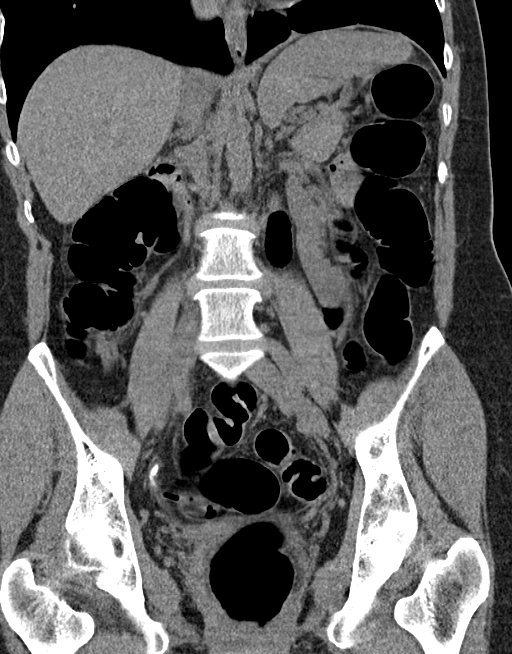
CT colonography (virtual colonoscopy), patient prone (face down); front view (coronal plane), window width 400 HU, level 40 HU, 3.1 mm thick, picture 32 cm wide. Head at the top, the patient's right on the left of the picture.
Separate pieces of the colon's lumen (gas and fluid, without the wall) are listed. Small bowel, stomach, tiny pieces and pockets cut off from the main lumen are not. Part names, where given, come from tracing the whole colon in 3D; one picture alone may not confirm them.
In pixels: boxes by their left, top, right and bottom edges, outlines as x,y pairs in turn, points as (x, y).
Colon lumen: 11 pieces.
| Part | Side | Place | Width | Content |
| --- | --- | --- | --- | --- |
| ascending colon | on the patient's right | (l=65, t=284, r=128, b=328) | 2.3 cm | gas-filled, no fluid |
| hepatic flexure running into the ascending colon | on the patient's right | outline (137,179,147,179,152,187,157,183,164,189,173,211,174,242,160,250,157,246,163,230,147,245,144,232,139,229,132,242,144,248,142,259,136,264,127,260,129,268,118,265,115,269,129,276,131,282,124,288,105,279,81,277,73,269,70,250,73,246,90,248,92,244,74,238,76,225,105,198,118,202,117,189) | 3.1 cm | filled with gas |
| cecum | on the patient's right | (l=187, t=453, r=204, b=464) | 0.5 cm | gas-filled, no fluid |
| sigmoid colon | near the midline | (l=207, t=461, r=277, b=511) | 3.0 cm | no fluid |
| rectum | near the midline | (l=212, t=530, r=290, b=618) | 4.5 cm | gas-filled, no fluid |
| sigmoid colon | near the midline | (l=257, t=431, r=287, b=461) | 1.6 cm | gas only |
| sigmoid colon | on the patient's left | outline (307,466,318,468,318,470,316,471,311,471,311,473,308,476,309,482,312,485,322,483,322,488,315,496,311,498,301,496,300,494,295,492,294,489,294,485,298,482,302,472) | 1.0 cm | gas only |
| transverse colon | on the patient's left | (l=352, t=122, r=424, b=176) | 3.2 cm | gas only |
| transverse colon | on the patient's left | outline (373,178,392,183,370,188,371,193,402,195,408,192,421,207,428,237,418,243,431,243,426,252,431,258,423,262,430,268,422,282,410,283,384,265,379,250,390,250,392,246,383,242,381,236,374,236,359,214,358,198) | 3.1 cm | gas only |
| descending colon near the sigmoid colon | on the patient's left | (l=365, t=278, r=409, b=357) | 2.4 cm | no fluid |
| splenic flexure | on the patient's left | (l=373, t=67, r=432, b=114) | 3.0 cm | no fluid |